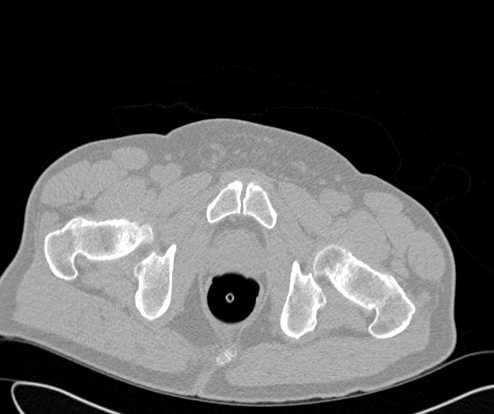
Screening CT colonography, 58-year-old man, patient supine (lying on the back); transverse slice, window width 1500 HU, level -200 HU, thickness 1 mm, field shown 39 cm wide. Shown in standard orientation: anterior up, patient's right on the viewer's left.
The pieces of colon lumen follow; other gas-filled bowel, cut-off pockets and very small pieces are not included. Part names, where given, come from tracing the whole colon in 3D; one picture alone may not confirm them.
Positions are pixels; a box gives two corners and an outline is an SVG path.
Height: about 18 cm below the iliac crests. The open lumen of the colon shows in one place.
1. Rectum: x1=208 y1=274 x2=258 y2=322; 3.7 cm wide; gas-filled, no fluid.